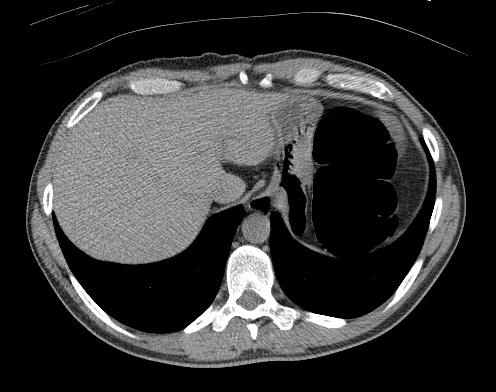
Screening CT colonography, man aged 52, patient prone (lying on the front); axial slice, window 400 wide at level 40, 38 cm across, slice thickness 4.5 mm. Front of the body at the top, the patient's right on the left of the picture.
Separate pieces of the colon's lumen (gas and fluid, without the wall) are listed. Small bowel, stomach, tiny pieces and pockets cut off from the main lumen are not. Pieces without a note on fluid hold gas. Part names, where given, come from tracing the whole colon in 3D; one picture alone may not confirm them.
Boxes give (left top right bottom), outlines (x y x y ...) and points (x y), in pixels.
Height: about 20 cm above the iliac crests. The open lumen of the colon shows in one place.
1. Descending colon running into the splenic flexure, on the patient's left: (313 110 395 255); 4.9 cm wide.